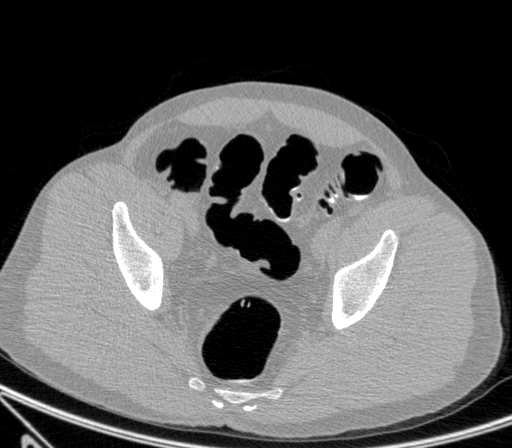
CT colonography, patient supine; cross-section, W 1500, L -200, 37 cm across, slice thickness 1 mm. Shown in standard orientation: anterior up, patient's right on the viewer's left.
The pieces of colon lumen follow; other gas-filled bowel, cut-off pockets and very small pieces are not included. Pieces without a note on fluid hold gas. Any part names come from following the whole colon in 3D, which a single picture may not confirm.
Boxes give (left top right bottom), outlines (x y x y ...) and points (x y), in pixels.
Height: about 11 cm below the top of the iliac crests. Colon lumen: 5 pieces.
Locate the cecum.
On the patient's right, outline (187 139 194 139 205 151 204 157 194 159 198 164 205 166 201 186 196 191 174 187 175 180 173 178 168 179 172 172 170 163 160 170 157 167 157 160 161 153 177 149), 2.1 cm wide.
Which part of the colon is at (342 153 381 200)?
Sigmoid colon, 2.2 cm wide, about 10% fluid, contrast-tagged, about 380 HU, up to 7 mm deep, fluid at (349 192 368 200).
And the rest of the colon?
Rectum, near the midline, (203 297 279 382), 4.4 cm wide, under 5% fluid, tagged (270 HU), up to 4 mm deep, fluid at (232 377 251 382).
Sigmoid colon, near the midline, outline (239 135 249 136 259 144 262 159 257 173 239 189 228 215 235 219 240 214 250 214 254 222 268 220 285 233 297 248 299 260 294 272 282 279 261 269 271 269 265 257 250 260 238 248 219 242 207 222 212 205 224 205 229 200 211 195 210 189 215 185 213 175 222 167 221 152), 2.8 cm wide.
Sigmoid colon, near the midline, outline (292 135 309 141 316 152 314 154 316 165 306 174 297 175 299 182 287 192 291 197 288 220 282 221 262 191 270 162 280 149 288 144 287 140), 2.4 cm wide, a little fluid, tagged (350 HU), up to 4 mm deep, fluid at (279 216 288 221).